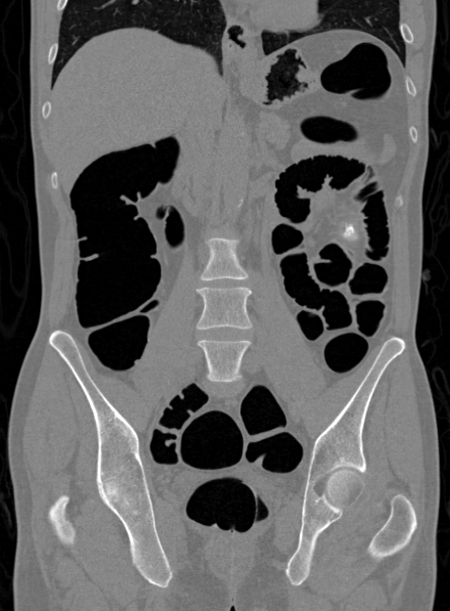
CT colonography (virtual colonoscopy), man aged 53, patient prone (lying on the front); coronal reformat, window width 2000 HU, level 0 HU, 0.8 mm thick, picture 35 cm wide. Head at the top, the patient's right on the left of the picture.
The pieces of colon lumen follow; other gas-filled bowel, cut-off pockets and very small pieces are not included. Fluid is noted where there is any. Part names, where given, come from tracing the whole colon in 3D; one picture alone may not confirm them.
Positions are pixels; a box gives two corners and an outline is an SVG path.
10 separate pieces of colon lumen.
Stretch from the hepatic flexure to the cecum-ascending junction, on the patient's right, at outline M169 137L176 141L178 151L168 180H158L144 197L138 190L136 201L123 193L119 195L125 205L135 207L137 213L132 219L142 218L154 239L155 252L149 257L158 262L160 269L155 290L134 309L84 327L76 299L79 265L81 260L87 262L99 254L80 256L79 243L88 237L78 236L71 191L83 171L101 157L145 144L155 148L156 142Z: 5.0 cm wide. Cecum, on the patient's right, at x1=89 y1=316 x2=148 y2=369: 3.4 cm wide. Rectosigmoid region, near the midline, at x1=181 y1=411 x2=242 y2=468: 4.3 cm wide. Rectum, near the midline, at x1=187 y1=478 x2=255 y2=531: 3.6 cm wide. Sigmoid colon, on the patient's left, at x1=241 y1=386 x2=285 y2=434: 2.9 cm wide. Sigmoid colon, on the patient's left, at x1=246 y1=433 x2=302 y2=472: 2.8 cm wide. Rectum at x1=258 y1=500 x2=267 y2=519: 0.7 cm wide. Transverse colon, on the patient's left, at x1=301 y1=117 x2=355 y2=142: 1.9 cm wide. Splenic flexure, on the patient's left, at x1=321 y1=43 x2=389 y2=98: 3.4 cm wide. Sigmoid-descending junction, on the patient's left, at x1=325 y1=334 x2=367 y2=372: 2.6 cm wide.